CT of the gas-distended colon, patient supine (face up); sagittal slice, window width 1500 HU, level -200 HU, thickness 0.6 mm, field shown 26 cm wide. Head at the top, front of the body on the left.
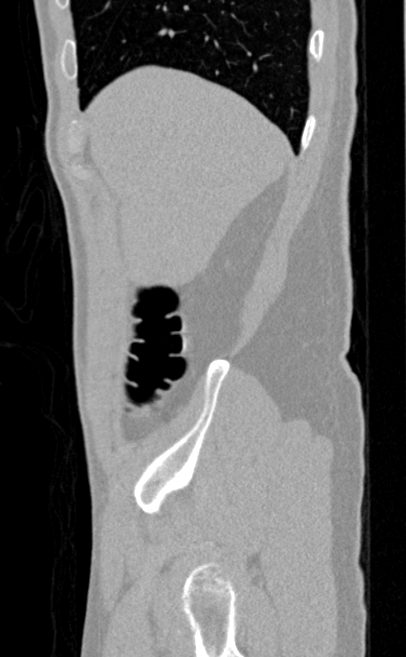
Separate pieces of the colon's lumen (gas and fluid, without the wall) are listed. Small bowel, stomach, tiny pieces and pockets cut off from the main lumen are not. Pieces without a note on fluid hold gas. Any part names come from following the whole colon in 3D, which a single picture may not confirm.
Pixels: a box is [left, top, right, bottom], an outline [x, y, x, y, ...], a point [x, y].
The plane lies 11 cm right of the midline. Colon lumen: one piece.
1. Ascending colon: [127, 287, 185, 402]; 2.1 cm wide; under 5% fluid, tagged (200 HU), up to 4 mm deep, fluid at [180, 338, 185, 351].